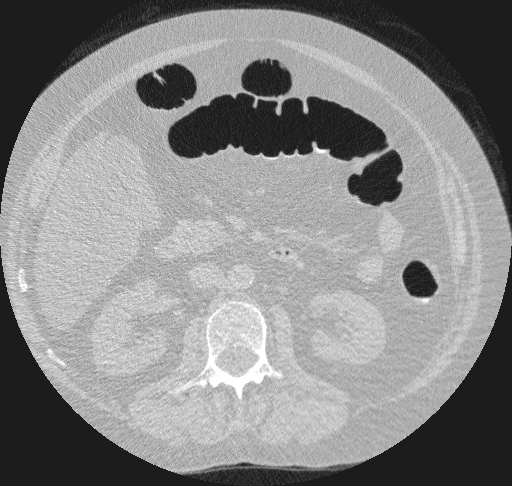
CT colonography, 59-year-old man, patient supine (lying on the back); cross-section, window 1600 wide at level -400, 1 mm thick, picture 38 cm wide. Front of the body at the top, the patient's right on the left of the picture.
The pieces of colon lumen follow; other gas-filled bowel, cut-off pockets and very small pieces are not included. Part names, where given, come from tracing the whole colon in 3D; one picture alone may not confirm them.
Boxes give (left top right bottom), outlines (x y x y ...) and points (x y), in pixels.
The slice lies about 8 cm above the iliac crests. Colon lumen: 3 pieces.
1. Loop of colon, across the midline: (168 94 386 159); 3.4 cm wide; gas, with bright residue at its wall.
2. Loop of colon, on the patient's left: outline (391 151 398 155 401 162 401 170 395 177 396 182 401 185 397 196 392 200 383 200 372 204 370 201 363 201 358 194 350 192 348 187 350 177 352 175 359 177 366 166 368 167); 2.7 cm wide; no fluid.
3. Loop of colon, on the patient's left: (403 261 436 295); 2.1 cm wide; filled with gas.